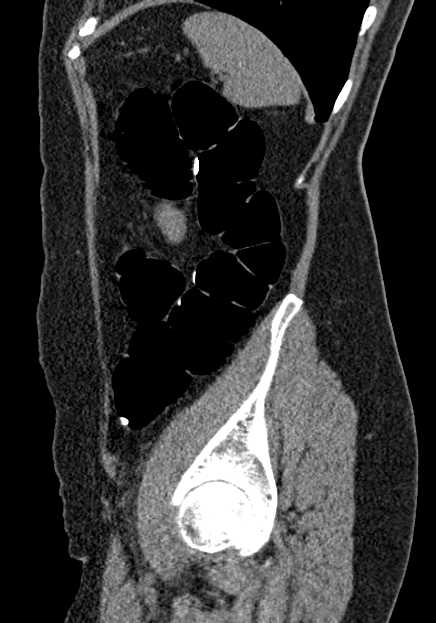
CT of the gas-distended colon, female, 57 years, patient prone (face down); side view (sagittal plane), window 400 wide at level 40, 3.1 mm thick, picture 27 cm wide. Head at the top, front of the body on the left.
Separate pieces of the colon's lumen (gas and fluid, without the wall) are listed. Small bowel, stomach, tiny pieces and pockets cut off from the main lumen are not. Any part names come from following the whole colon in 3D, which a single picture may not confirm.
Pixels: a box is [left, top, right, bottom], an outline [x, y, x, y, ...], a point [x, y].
The plane lies 9 cm left of the midline. The open lumen of the colon shows in 6 places.
1. Descending colon near the sigmoid colon: outline [215, 253, 225, 253, 266, 289, 253, 307, 233, 297, 227, 299, 230, 306, 249, 313, 244, 330, 236, 338, 224, 339, 229, 350, 204, 373, 184, 366, 182, 371, 188, 380, 181, 392, 148, 420, 133, 424, 118, 406, 114, 383, 118, 367, 125, 359, 136, 360, 130, 348, 142, 327, 163, 322, 169, 331, 174, 329, 172, 312, 182, 307, 182, 299, 191, 290, 207, 299, 212, 297, 197, 283, 197, 272, 202, 262]; 3.4 cm wide; gas, with bright residue at its wall.
2. Splenic flexure running into the transverse colon: [118, 91, 189, 197]; 3.1 cm wide; gas-filled, no fluid.
3. Transverse colon: [119, 253, 141, 271]; 0.7 cm wide; filled with gas.
4. Transverse colon: [121, 260, 183, 321]; 3.0 cm wide; gas only.
5. Descending colon: outline [193, 83, 203, 84, 231, 107, 236, 118, 224, 129, 224, 136, 243, 120, 260, 130, 263, 150, 255, 174, 236, 178, 233, 183, 252, 184, 252, 191, 241, 201, 245, 206, 257, 194, 268, 194, 277, 216, 274, 236, 233, 246, 225, 240, 226, 227, 209, 232, 201, 223, 199, 157, 215, 150, 220, 142, 213, 141, 205, 147, 197, 145, 194, 149, 182, 135, 174, 114, 174, 100, 184, 87]; 3.1 cm wide; gas-filled; some tagged residue lies along the wall.
6. Descending colon: outline [275, 243, 279, 243, 282, 247, 282, 257, 276, 277, 273, 282, 270, 282, 252, 269, 239, 252]; 1.8 cm wide; gas-filled, no fluid.